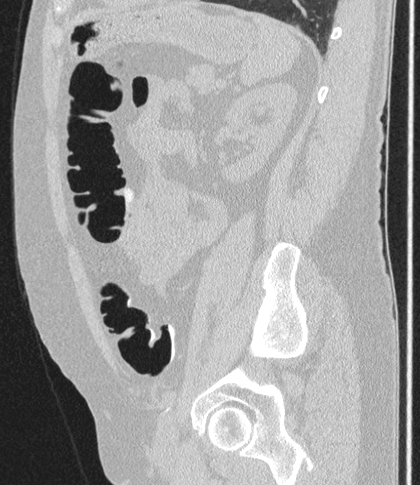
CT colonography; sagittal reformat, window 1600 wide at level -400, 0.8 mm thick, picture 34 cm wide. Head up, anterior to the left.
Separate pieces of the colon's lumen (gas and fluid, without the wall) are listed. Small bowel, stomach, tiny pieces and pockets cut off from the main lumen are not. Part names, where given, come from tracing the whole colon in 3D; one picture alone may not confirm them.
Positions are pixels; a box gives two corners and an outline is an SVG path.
Position: supine, as the fluid layers on the posterior side.
The plane lies 6 cm left of the midline. 2 separate pieces of colon lumen.
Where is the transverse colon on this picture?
Outline M81 62L102 66L112 77L109 89L121 93L114 109L91 108L98 116L77 115L85 122L110 126L111 145L119 160L115 166L124 179L123 186L112 192L122 196V189L128 188L125 191L132 193L130 213L121 225L108 227L119 233L107 242L97 240L88 228L89 213L97 208V203L78 206L74 199L91 192L74 191L67 175L72 169H81L68 161L74 153L68 147V124L71 102L75 99L69 90L73 72Z, 3.3 cm wide, a little fluid, tagged bright, near 240 HU, up to 9 mm deep, fluid at x1=122 y1=188 x2=132 y2=215.
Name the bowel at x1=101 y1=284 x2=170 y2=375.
Sigmoid colon, 2.2 cm wide, under 5% fluid, contrast-tagged, about 410 HU, up to 5 mm deep, fluid at x1=149 y1=329 x2=154 y2=340.